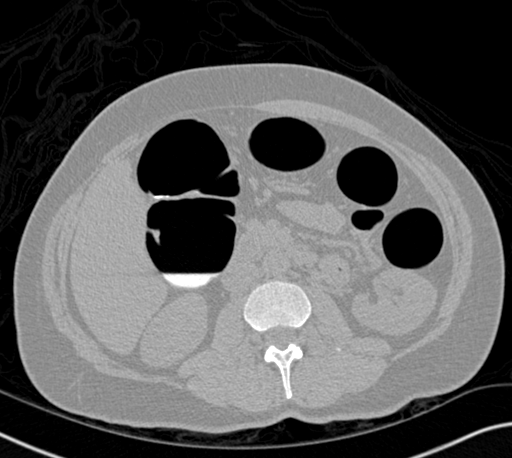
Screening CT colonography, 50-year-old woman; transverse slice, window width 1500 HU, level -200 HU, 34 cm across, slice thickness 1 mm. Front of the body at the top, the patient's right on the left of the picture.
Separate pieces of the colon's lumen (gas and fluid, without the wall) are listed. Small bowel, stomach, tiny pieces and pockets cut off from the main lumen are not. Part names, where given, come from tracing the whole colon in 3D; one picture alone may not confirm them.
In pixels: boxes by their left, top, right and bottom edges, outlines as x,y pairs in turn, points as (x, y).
Patient supine (face up): fluid settles along the posterior wall.
Level: about 7 cm above the iliac crests. Colon lumen: 4 pieces.
1. Stretch from the transverse colon to the ascending colon, on the patient's right: (l=138, t=120, r=238, b=287); 4.8 cm wide; fluid fills about 5%, tagged (590 HU), up to 11 mm deep, fluid at (l=155, t=195, r=167, b=200) and (l=162, t=272, r=218, b=287).
2. Transverse colon, near the midline: (l=250, t=118, r=324, b=170); 3.5 cm wide; gas-filled, no fluid.
3. Transverse colon, on the patient's left: (l=337, t=147, r=396, b=205); 3.7 cm wide; no fluid.
4. Descending colon, on the patient's left: (l=383, t=208, r=442, b=267); 3.7 cm wide; gas only.
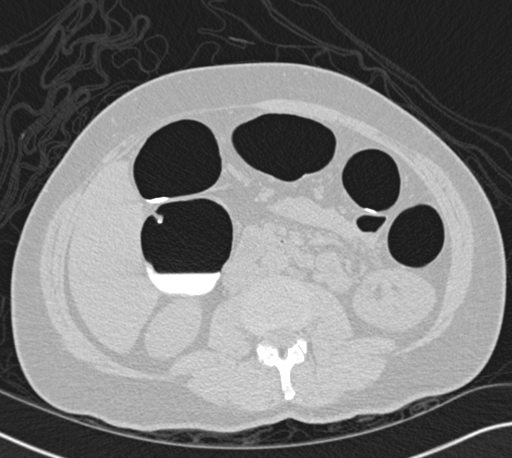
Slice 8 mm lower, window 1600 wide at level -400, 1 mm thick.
The open lumen of the colon shows in 4 places.
1. Stretch from the transverse colon to the ascending colon, on the patient's right: (l=134, t=120, r=231, b=295); 5.0 cm wide; 10% of it is fluid, contrast-tagged, about 610 HU, up to 17 mm deep, fluid at (l=148, t=196, r=168, b=203) and (l=148, t=270, r=219, b=295).
2. Transverse colon, near the midline: (l=233, t=114, r=335, b=180); 4.2 cm wide; filled with gas.
3. Transverse colon, on the patient's left: (l=343, t=150, r=399, b=210); 3.6 cm wide; filled with gas.
4. Descending colon, on the patient's left: (l=388, t=205, r=443, b=266); 3.6 cm wide; gas-filled, no fluid.
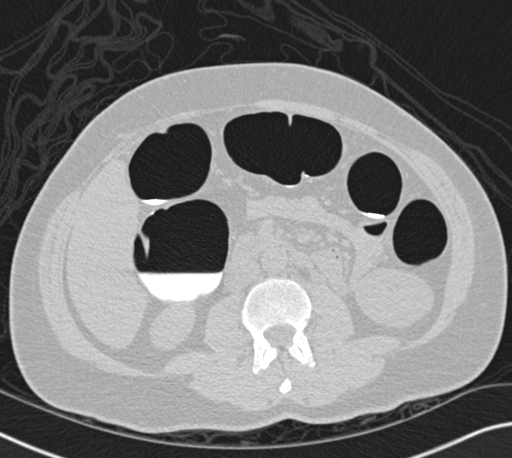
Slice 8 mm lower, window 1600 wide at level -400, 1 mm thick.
5 separate pieces of colon lumen.
1. Transverse colon running into the hepatic flexure, on the patient's right: (l=129, t=124, r=210, b=204); 4.3 cm wide; a little fluid, tagged (1470 HU), up to 5 mm deep, fluid at (l=144, t=198, r=165, b=204).
2. Ascending colon near the hepatic flexure, on the patient's right: (l=134, t=200, r=227, b=301); 5.2 cm wide; 25% of it is fluid, tagged bright, near 600 HU, up to 21 mm deep, fluid at (l=139, t=271, r=221, b=301).
3. Transverse colon, across the midline: (l=224, t=112, r=341, b=184); 4.0 cm wide; gas-filled, no fluid.
4. Transverse colon, on the patient's left: (l=348, t=153, r=401, b=214); 3.5 cm wide; gas-filled; some tagged residue lies along the wall.
5. Descending colon, on the patient's left: (l=393, t=200, r=446, b=263); 3.5 cm wide; no fluid.